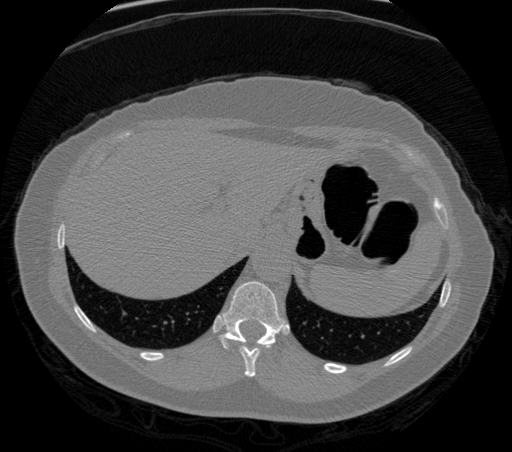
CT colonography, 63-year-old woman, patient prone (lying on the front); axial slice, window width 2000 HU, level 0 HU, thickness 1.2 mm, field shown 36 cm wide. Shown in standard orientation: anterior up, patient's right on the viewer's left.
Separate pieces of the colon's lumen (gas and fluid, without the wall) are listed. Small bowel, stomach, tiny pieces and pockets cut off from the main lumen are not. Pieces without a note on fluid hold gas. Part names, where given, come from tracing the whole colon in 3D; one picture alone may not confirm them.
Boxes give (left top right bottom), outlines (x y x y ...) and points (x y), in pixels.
Height: about 15 cm above the iliac crests. The open lumen of the colon shows in 2 places.
| Part | Side | Place | Width |
| --- | --- | --- | --- |
| left colic (splenic) flexure running into the transverse colon | on the patient's left | (322 165 376 244) | 3.2 cm |
| left colic (splenic) flexure | on the patient's left | outline (389 202 402 202 413 207 416 212 416 223 409 234 407 247 393 263 384 261 389 260 387 256 366 256 362 249 379 213) | 2.6 cm |